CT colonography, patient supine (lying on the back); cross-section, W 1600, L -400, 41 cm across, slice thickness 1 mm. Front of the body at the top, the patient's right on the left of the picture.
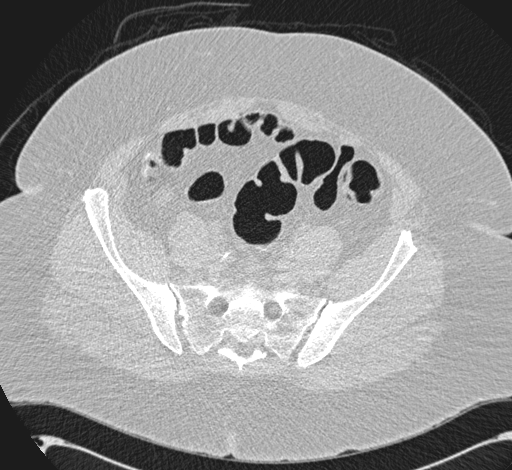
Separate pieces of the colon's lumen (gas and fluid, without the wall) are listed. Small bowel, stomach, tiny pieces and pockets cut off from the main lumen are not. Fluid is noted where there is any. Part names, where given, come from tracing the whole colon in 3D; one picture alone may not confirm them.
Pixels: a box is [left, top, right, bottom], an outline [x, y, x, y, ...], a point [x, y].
Height: about 5 cm below the top of the iliac crests. 3 separate pieces of colon lumen.
1. Colon, near the midline: outline [270, 162, 275, 164, 279, 180, 294, 187, 295, 199, 292, 208, 285, 213, 272, 214, 266, 211, 263, 214, 267, 222, 279, 221, 279, 230, 266, 242, 252, 243, 235, 229, 235, 202, 246, 183, 253, 181, 257, 187, 262, 186, 262, 181, 257, 177]; 2.6 cm wide.
2. Colon, on the patient's left: outline [303, 140, 326, 143, 332, 148, 334, 155, 331, 166, 316, 175, 308, 183, 302, 181, 304, 162, 297, 149, 293, 155, 296, 171, 295, 179, 291, 177, 280, 156, 282, 151]; 2.5 cm wide.
3. Colon, on the patient's left: [350, 161, 378, 202]; 1.8 cm wide.